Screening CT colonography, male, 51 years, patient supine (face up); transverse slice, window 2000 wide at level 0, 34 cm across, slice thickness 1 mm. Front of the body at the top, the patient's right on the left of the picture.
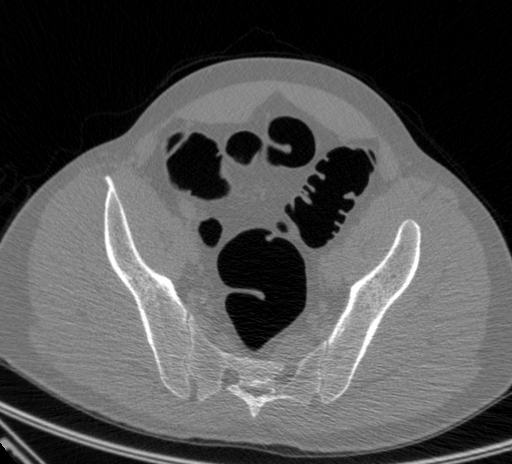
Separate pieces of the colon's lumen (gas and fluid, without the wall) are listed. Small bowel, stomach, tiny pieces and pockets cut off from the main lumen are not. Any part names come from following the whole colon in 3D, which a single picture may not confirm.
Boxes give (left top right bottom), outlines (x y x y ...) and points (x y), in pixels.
Level: about 10 cm below the iliac crests. Colon lumen: 3 pieces.
1. Cecum, on the patient's right: (168 133 226 198); 3.0 cm wide; gas-filled, no fluid.
2. Sigmoid colon near the rectum, near the midline: (218 229 305 347); 3.6 cm wide; filled with gas.
3. Sigmoid colon, on the patient's left: outline (344 147 363 151 372 169 358 194 350 190 342 195 353 204 346 211 337 210 344 217 341 222 333 221 338 229 332 230 332 236 322 245 313 247 301 236 298 224 286 207 294 211 298 197 307 205 313 204 304 187 311 193 315 193 316 188 308 179 314 175 323 181 326 175 316 166 322 160 327 162 330 152); 2.7 cm wide; filled with gas.